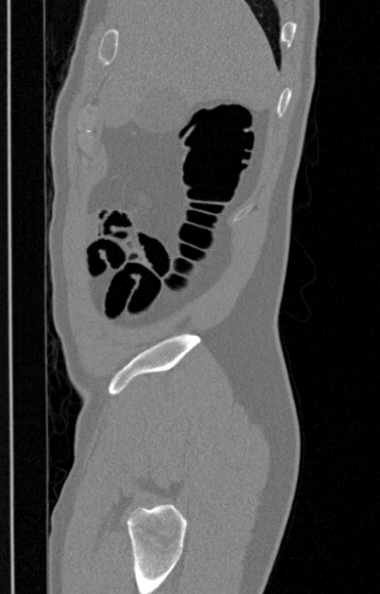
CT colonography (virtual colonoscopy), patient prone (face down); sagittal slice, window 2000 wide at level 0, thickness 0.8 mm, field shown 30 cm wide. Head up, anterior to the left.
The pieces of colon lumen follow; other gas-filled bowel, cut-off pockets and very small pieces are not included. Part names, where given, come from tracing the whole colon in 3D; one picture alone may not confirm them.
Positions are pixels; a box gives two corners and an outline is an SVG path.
The plane lies 13 cm right of the midline. 7 separate pieces of colon lumen.
| Part | Place | Width | Content |
| --- | --- | --- | --- |
| cecum | x1=166 y1=274 x2=184 y2=288 | 0.8 cm | gas only |
| cecum | x1=176 y1=258 x2=190 y2=271 | 0.9 cm | filled with gas |
| upper cecum or lowest ascending colon | x1=179 y1=223 x2=211 y2=247 | 1.5 cm | no fluid |
| right colic (hepatic) flexure running into the ascending colon | x1=180 y1=104 x2=253 y2=201 | 4.3 cm | no fluid |
| cecum near the ascending colon | x1=180 y1=244 x2=203 y2=259 | 0.9 cm | filled with gas |
| upper cecum or lowest ascending colon | outline M190 210L214 216L215 220L211 223V226L188 220L187 212Z | 0.9 cm | no fluid |
| ascending colon near the cecum | x1=191 y1=203 x2=222 y2=212 | 0.6 cm | gas only |